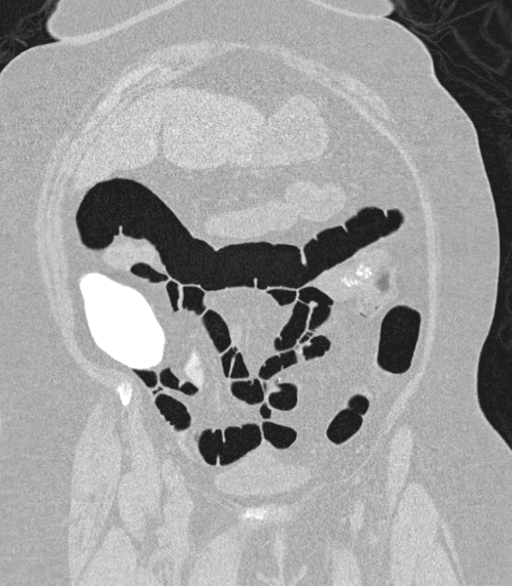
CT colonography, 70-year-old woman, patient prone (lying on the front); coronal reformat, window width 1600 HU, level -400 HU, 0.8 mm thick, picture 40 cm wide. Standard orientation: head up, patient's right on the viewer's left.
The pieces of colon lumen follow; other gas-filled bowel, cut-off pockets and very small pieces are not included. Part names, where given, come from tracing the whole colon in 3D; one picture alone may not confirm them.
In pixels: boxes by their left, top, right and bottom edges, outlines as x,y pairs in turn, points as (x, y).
Colon lumen: 5 pieces.
Colon, across the midline, at outline (116,178,146,187,193,239,204,242,215,252,247,243,289,245,299,250,300,262,305,266,308,265,304,248,310,241,317,241,317,236,329,228,341,226,346,232,346,222,365,208,379,209,386,218,388,211,396,210,401,221,394,230,359,247,298,287,259,288,254,277,253,286,207,290,199,283,181,283,173,278,156,245,145,237,125,235,122,224,103,247,93,248,83,242,76,217,84,197,97,183): 3.6 cm wide, gas-filled, no fluid. Colon, on the patient's right, at (l=80, t=274, r=163, b=368): 4.9 cm wide, filled with fluid, tagged bright, near 750 HU. Colon, near the midline, at (l=269, t=383, r=296, b=409): 1.6 cm wide, gas only. Colon, on the patient's left, at outline (356,395,363,396,368,403,364,413,359,414,361,418,360,425,345,440,336,443,328,436,327,430,340,412,351,409,349,403): 1.9 cm wide, gas only. Colon, on the patient's left, at (l=378, t=306, r=419, b=372): 2.9 cm wide, filled with gas.